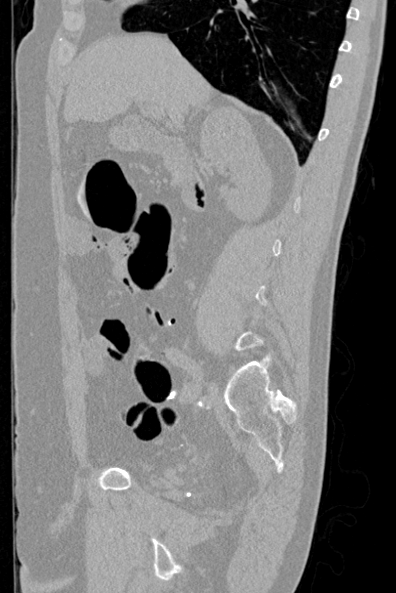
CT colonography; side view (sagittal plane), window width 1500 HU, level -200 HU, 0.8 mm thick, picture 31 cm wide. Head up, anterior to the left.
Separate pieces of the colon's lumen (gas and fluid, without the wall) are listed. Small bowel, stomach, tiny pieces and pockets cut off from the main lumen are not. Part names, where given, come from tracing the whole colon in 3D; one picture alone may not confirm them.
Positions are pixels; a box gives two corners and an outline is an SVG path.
The fluid lies against the front wall of the bowel, so the patient is prone (lying on the front).
The plane lies 4 cm right of the midline. 4 separate pieces of colon lumen.
1. Colon: x1=77 y1=161 x2=135 y2=231; 3.9 cm wide; fluid fills about 10%, about 170 HU, up to 11 mm deep, fluid at x1=77 y1=180 x2=90 y2=214.
2. Colon: x1=128 y1=205 x2=170 y2=289; 2.8 cm wide; gas-filled, no fluid.
3. Colon: x1=135 y1=362 x2=170 y2=402; 2.2 cm wide; gas, with bright residue at its wall.
4. Colon: x1=162 y1=409 x2=174 y2=423; 0.8 cm wide; filled with gas.